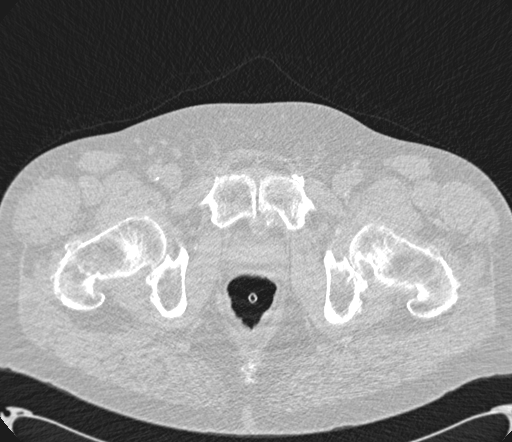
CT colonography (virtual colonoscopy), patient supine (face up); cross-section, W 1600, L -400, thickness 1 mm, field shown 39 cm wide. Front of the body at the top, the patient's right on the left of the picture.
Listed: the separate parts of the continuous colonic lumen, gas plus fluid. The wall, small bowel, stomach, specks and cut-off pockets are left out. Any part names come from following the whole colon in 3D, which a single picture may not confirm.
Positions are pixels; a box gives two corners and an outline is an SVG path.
The slice lies about 17 cm below the iliac crests. Colon lumen: one piece.
Rectum, near the midline, at outline M241 277L266 279L275 287L269 306L260 314L258 320L251 327L243 321L241 316H238L232 307V297L228 290L229 284Z: 2.9 cm wide, no fluid.
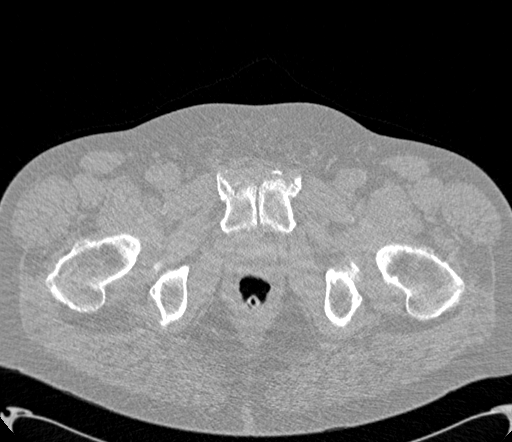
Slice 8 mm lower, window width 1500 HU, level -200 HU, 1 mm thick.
The open lumen of the colon shows in one place.
Rectum, near the midline, at x1=240 y1=278 x2=269 y2=300: 1.3 cm wide, gas-filled, no fluid.
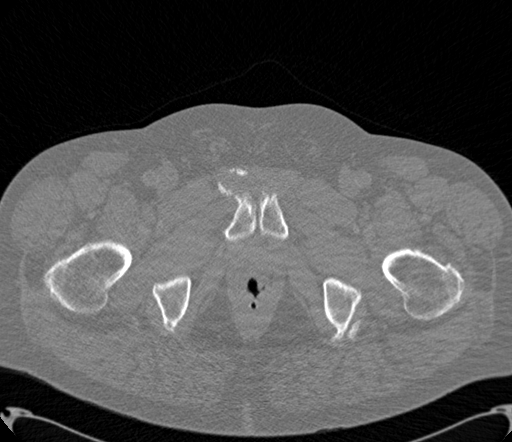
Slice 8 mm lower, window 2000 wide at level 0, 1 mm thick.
Colon lumen: one piece.
Rectum, near the midline, at x1=248 y1=279 x2=257 y2=295: 0.6 cm wide, no fluid.